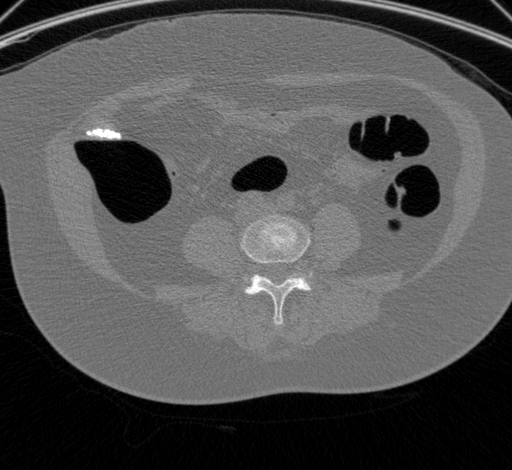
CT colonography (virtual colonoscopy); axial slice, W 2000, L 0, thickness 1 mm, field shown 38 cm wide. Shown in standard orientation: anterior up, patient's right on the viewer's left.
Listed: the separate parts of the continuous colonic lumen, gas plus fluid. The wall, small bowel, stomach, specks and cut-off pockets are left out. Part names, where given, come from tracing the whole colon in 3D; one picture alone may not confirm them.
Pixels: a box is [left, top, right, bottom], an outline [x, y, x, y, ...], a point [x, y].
Position: prone (lying on the front), as the fluid layers on the front side.
The slice lies about 2 cm above the top of the iliac crests. 5 separate pieces of colon lumen.
1. Cecum, on the patient's right: outline [97, 128, 119, 133, 123, 142, 134, 142, 160, 160, 169, 182, 169, 198, 146, 218, 121, 220, 100, 198, 90, 170, 78, 156, 74, 139]; 5.2 cm wide; fluid fills about 10%, tagged (910 HU), up to 11 mm deep, fluid at [74, 128, 123, 142].
2. Sigmoid colon, near the midline: [232, 157, 285, 190]; 2.3 cm wide; filled with gas.
3. Transverse colon, on the patient's left: [350, 115, 427, 159]; 2.3 cm wide; no fluid.
4. Junction of the sigmoid and descending colon, on the patient's left: [387, 186, 395, 206]; 0.7 cm wide; gas-filled, no fluid.
5. Descending colon, on the patient's left: [396, 166, 438, 215]; 2.4 cm wide; filled with gas.